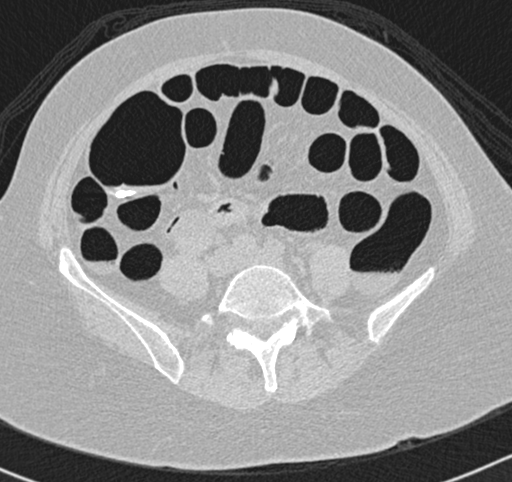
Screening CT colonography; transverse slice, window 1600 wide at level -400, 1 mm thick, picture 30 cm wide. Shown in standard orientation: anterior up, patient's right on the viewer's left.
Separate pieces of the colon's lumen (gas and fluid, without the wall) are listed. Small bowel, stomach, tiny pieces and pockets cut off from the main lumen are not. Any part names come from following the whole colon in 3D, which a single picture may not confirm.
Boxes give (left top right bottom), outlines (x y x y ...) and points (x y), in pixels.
Patient supine: fluid settles along the posterior wall.
Level: about 2 cm below the top of the iliac crests. Colon lumen: 2 pieces.
1. Cecum, on the patient's right: (89 91 184 196); 4.8 cm wide; 5% of it is fluid, tagged (240 HU), up to 8 mm deep, fluid at (113 183 152 196).
2. Sigmoid-descending junction, on the patient's left: outline (409 193 416 193 428 202 427 229 401 268 389 268 397 273 389 288 379 294 369 293 350 278 353 249 377 232 386 221 392 203); 2.8 cm wide; fluid fills about 20%, untagged (10 HU), up to 15 mm deep, fluid at (350 270 397 294).